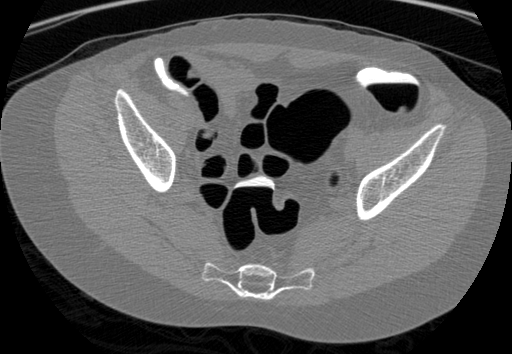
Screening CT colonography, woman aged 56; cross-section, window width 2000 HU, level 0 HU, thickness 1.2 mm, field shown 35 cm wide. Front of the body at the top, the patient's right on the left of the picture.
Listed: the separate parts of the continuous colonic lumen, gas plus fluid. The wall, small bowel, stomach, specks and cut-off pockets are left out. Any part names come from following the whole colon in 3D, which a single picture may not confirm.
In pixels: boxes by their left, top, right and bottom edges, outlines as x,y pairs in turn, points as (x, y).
Position: prone (face down), as the fluid layers on the front side.
Level: about 9 cm below the top of the iliac crests. 3 separate pieces of colon lumen.
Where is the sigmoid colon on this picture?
Near the midline, outline (260,176,273,184,270,201,276,211,283,210,288,200,297,203,296,222,288,230,266,233,260,228,256,208,252,205,249,213,253,238,243,248,236,248,225,232,223,213,236,189,235,185), 2.0 cm wide, fluid fills about 10%, contrast-tagged, about 920 HU, up to 9 mm deep, fluid at (l=235, t=176, r=273, b=189); on the patient's left, (l=364, t=67, r=418, b=110), 2.4 cm wide, 45% of it is fluid, tagged (1440 HU), up to 13 mm deep, fluid at (l=364, t=67, r=418, b=85).
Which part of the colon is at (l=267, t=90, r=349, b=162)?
Transverse colon, 3.8 cm wide, gas-filled, no fluid.
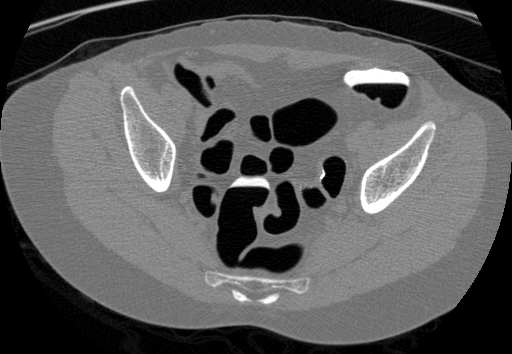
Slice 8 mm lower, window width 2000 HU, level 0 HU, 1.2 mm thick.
6 separate pieces of colon lumen.
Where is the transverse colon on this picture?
On the patient's left, (l=273, t=99, r=335, b=145), 2.8 cm wide, gas-filled, no fluid.
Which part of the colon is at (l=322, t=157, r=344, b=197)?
Sigmoid colon, 1.4 cm wide, gas, with bright residue at its wall.
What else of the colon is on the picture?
Sigmoid colon near the rectum, near the midline, outline (241,177,260,177,268,186,264,201,251,207,256,234,238,254,237,261,241,262,252,249,279,249,293,245,300,249,300,254,287,269,275,271,262,266,229,266,219,254,220,207,231,184), 2.5 cm wide, fluid fills about 10%, tagged bright, near 930 HU, up to 9 mm deep, fluid at (l=230, t=177, r=268, b=189).
Sigmoid colon, near the midline, outline (284,182,289,183,293,189,299,210,298,216,294,225,290,228,278,233,272,233,265,229,264,221,269,215,275,218,282,215,282,209,279,206,276,189,278,185), 1.2 cm wide, filled with gas.
Sigmoid colon, on the patient's left, (l=303, t=188, r=324, b=207), 1.1 cm wide, no fluid.
Sigmoid colon, on the patient's left, (l=350, t=68, r=408, b=107), 2.0 cm wide, fluid fills about 55%, tagged bright, near 1490 HU, up to 13 mm deep, fluid at (l=350, t=68, r=408, b=86).
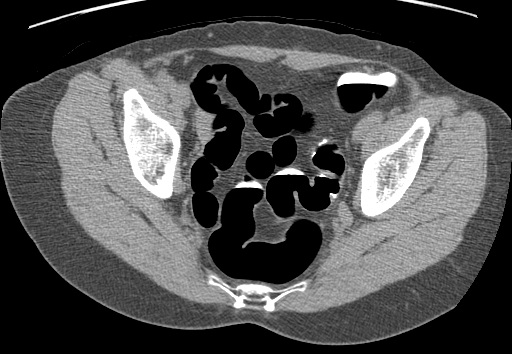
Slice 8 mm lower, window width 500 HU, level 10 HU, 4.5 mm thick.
4 separate pieces of colon lumen.
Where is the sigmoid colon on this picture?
Sigmoid colon near the rectum, near the midline, outline (243,183,258,185,260,195,250,208,252,232,239,245,241,250,253,243,283,243,297,223,305,222,317,229,319,239,313,256,289,279,271,281,231,275,216,263,211,253,210,239,224,226,225,202,236,186), 2.5 cm wide, a little fluid, tagged bright, near 650 HU, up to 5 mm deep, fluid at (l=236, t=183, r=258, b=189); on the patient's left, outline (285,170,300,172,307,179,307,185,310,188,316,185,317,178,325,178,334,181,338,187,337,190,327,192,329,201,324,207,310,209,303,205,298,189,293,188,291,190,291,209,289,212,280,214,268,200,267,188,271,179), 1.7 cm wide, 5% of it is fluid, tagged (840 HU), up to 4 mm deep, fluid at (l=278, t=170, r=301, b=175); on the patient's left, outline (324,148,327,148,328,151,335,156,340,156,342,158,342,169,339,173,330,168,321,167,314,161,315,155), 1.2 cm wide, no fluid; on the patient's left, (l=338, t=73, r=387, b=109), 2.1 cm wide, fluid fills about 40%, contrast-tagged, about 1030 HU, up to 10 mm deep, fluid at (l=338, t=73, r=387, b=87).